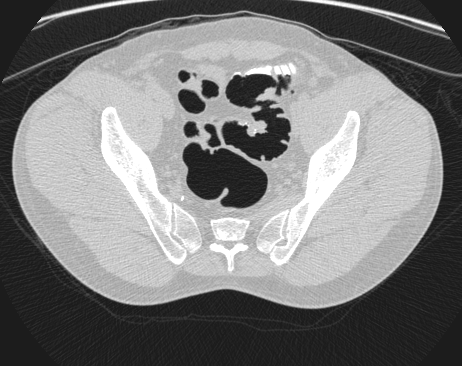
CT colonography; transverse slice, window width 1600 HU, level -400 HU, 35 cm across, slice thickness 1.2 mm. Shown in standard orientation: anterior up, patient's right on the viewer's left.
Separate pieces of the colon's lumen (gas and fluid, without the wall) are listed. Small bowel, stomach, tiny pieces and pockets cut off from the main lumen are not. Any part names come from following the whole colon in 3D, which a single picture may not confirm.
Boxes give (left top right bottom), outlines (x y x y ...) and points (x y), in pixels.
The fluid lies against the front wall of the bowel, so the patient is prone (lying on the front).
Level: about 8 cm below the top of the iliac crests. 2 separate pieces of colon lumen.
1. Colon, near the midline: (183 143 266 207); 3.1 cm wide; gas-filled, no fluid.
2. Colon, near the midline: outline (289 65 291 72 281 75 286 85 280 87 279 94 276 92 280 80 276 74 271 76 275 85 267 86 253 101 269 101 272 102 267 108 281 109 282 112 276 113 275 117 288 121 288 140 279 140 286 148 270 159 265 159 264 154 258 159 233 144 227 144 223 135 226 123 246 126 245 132 250 137 268 132 265 120 255 119 252 113 260 111 262 105 239 105 227 97 227 86 234 78 234 72); 2.2 cm wide; fluid fills about 10%, contrast-tagged, about 900 HU, up to 10 mm deep, fluid at (234 65 291 77).